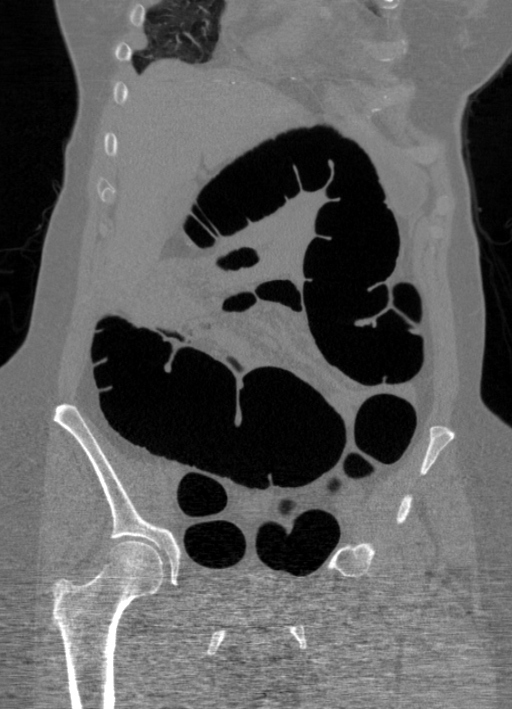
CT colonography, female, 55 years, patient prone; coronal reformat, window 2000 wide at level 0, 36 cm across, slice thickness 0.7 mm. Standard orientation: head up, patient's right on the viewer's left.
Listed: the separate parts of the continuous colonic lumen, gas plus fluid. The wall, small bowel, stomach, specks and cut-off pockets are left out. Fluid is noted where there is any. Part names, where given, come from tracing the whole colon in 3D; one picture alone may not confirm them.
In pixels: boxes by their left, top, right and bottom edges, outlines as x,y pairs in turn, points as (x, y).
Colon lumen: 9 pieces.
1. Colon, across the midline: outline (113,315,129,315,136,329,157,333,164,343,169,343,170,352,162,368,166,373,171,372,174,358,182,348,195,349,224,365,234,378,233,423,237,428,243,419,240,390,244,377,268,366,290,372,339,415,344,443,338,459,310,482,297,486,274,484,272,473,268,472,268,483,261,488,133,443,105,416,100,394,113,386,98,387,94,373,98,365,108,360,106,355,93,361,94,338,103,331,97,325); 6.5 cm wide; almost all gas.
2. Colon, on the patient's right: (l=178, t=473, r=226, b=516); 2.8 cm wide.
3. Colon, on the patient's right: outline (190,216,213,239,210,245,199,246,190,237,185,229,185,225); 1.1 cm wide.
4. Colon, on the patient's right: (l=185, t=521, r=244, b=567); 3.2 cm wide.
5. Colon, on the patient's left: outline (316,126,363,151,396,225,393,269,366,288,385,286,386,303,353,324,376,328,377,319,391,310,421,338,420,367,397,383,388,383,386,375,376,384,350,377,326,359,310,328,304,283,313,279,305,276,305,256,315,238,332,239,316,231,316,221,324,205,341,199,327,194,335,174,331,158,328,178,314,190,303,188,293,163,298,191,285,194,281,205,257,220,246,216,233,232,223,235,206,216,215,233,193,211,194,206,202,211,203,189,240,157,279,135); 4.7 cm wide.
6. Colon, on the patient's left: (l=256, t=510, r=339, b=575); 3.2 cm wide.
7. Colon, on the patient's left: (l=345, t=454, r=371, b=476); 1.5 cm wide.
8. Colon, on the patient's left: (l=355, t=395, r=415, b=463); 4.0 cm wide.
9. Colon, on the patient's left: (l=393, t=283, r=420, b=320); 1.7 cm wide.